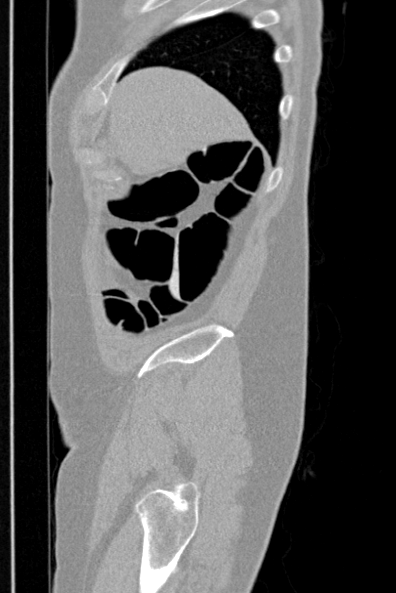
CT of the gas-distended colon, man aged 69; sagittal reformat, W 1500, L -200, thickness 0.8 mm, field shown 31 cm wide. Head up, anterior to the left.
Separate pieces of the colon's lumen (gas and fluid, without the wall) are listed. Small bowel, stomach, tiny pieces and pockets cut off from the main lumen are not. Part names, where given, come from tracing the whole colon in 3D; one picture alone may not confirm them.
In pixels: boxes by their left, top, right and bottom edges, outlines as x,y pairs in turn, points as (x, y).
Position: prone (face down), as the fluid layers on the anterior side.
The plane lies 13 cm right of the midline. The open lumen of the colon shows in 7 places.
Colonic loop at (l=107, t=227, r=173, b=281): 3.2 cm wide, gas-filled; some tagged residue lies along the wall. Colonic loop at outline (179,170,193,179,198,193,190,204,174,214,156,216,150,220,130,220,113,214,109,209,108,203,127,198,133,185,139,186,153,178): 3.0 cm wide, no fluid. Colonic loop at (l=157, t=218, r=176, b=226): 0.7 cm wide, filled with gas. Colonic loop at outline (208,213,215,214,228,224,225,246,204,289,191,300,183,299,170,288,174,277,175,253,179,252,180,232,187,227,191,229,194,222): 3.4 cm wide, 5% of it is fluid, tagged bright, near 310 HU, up to 9 mm deep, fluid at (l=170, t=263, r=180, b=296). Colonic loop at outline (233,141,249,141,251,143,230,175,221,179,211,178,206,182,200,180,189,167,187,162,192,154,201,152,204,157,210,146): 2.5 cm wide, no fluid. Colonic loop at outline (229,183,240,192,250,196,243,207,233,215,227,217,216,210,215,201,222,190): 2.0 cm wide, filled with gas. Colonic loop at outline (255,147,258,147,261,153,263,168,254,191,251,191,250,189,238,184,234,179,247,163,248,158): 1.6 cm wide, no fluid.